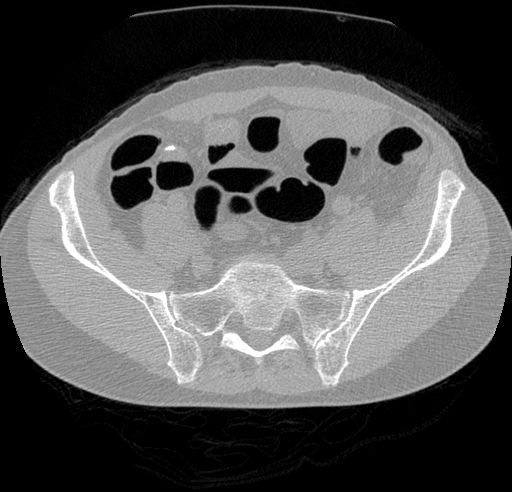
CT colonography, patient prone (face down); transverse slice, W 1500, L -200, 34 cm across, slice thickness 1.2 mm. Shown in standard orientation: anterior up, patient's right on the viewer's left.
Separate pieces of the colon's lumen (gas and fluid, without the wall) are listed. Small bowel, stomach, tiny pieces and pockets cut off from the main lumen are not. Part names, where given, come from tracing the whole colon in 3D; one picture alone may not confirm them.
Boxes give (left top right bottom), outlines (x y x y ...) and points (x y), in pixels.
Height: about 5 cm below the top of the iliac crests. The open lumen of the colon shows in 2 places.
1. Sigmoid colon, on the patient's right: (195 187 218 226); 1.4 cm wide; filled with gas.
2. Sigmoid colon, on the patient's left: outline (402 128 409 128 412 130 421 141 417 146 402 151 399 162 392 163 381 156 380 144 386 135 396 129); 1.5 cm wide; no fluid.